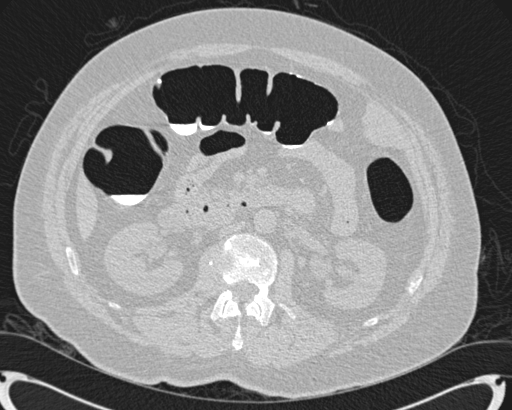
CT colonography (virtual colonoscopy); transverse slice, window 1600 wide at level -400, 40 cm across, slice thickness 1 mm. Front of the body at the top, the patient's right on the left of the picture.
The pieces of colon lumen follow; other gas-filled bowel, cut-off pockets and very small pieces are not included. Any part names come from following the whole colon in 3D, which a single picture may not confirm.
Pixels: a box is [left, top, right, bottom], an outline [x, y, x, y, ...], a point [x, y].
Position: supine (lying on the back), as the fluid layers on the posterior side.
Level: about 8 cm above the top of the iliac crests. Colon lumen: 4 pieces.
1. Ascending colon, on the patient's right: [83, 126, 161, 204]; 3.8 cm wide; 5% of it is fluid, tagged bright, near 990 HU, up to 9 mm deep, fluid at [110, 194, 145, 204].
2. Ascending colon, on the patient's right: [151, 131, 166, 150]; 0.6 cm wide; gas-filled, no fluid.
3. Transverse colon, across the midline: outline [212, 65, 232, 71, 238, 104, 242, 96, 240, 74, 255, 69, 267, 74, 266, 96, 271, 93, 277, 74, 294, 75, 329, 92, 336, 101, 336, 112, 301, 143, 280, 142, 276, 132, 281, 122, 277, 119, 270, 133, 264, 133, 247, 112, 241, 124, 227, 121, 222, 113, 212, 128, 178, 133, 157, 104, 154, 87, 161, 87, 161, 78, 168, 72]; 4.8 cm wide; about 5% fluid, tagged bright, near 1300 HU, up to 12 mm deep, fluid at [171, 119, 212, 134].
4. Descending colon, on the patient's left: [367, 158, 412, 221]; 3.1 cm wide; gas-filled, no fluid.